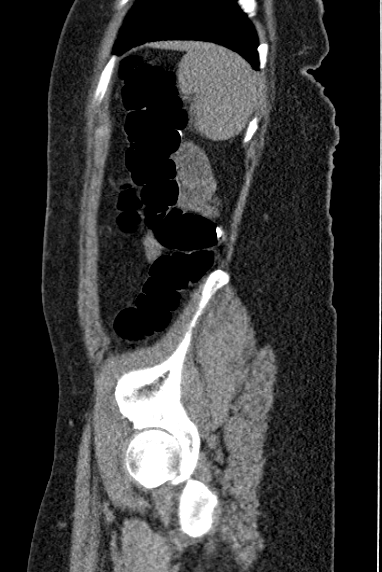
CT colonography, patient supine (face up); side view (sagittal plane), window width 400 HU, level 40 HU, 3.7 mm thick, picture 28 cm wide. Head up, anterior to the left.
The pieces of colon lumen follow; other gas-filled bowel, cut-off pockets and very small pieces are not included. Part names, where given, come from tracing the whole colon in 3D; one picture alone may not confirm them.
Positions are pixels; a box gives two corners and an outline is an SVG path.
The plane lies 10 cm left of the midline. 6 separate pieces of colon lumen.
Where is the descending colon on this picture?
Descending colon near the sigmoid colon, outline M203 251L210 253L209 265L198 277L188 278L184 286L173 289L178 294L176 305L167 310L169 318L160 329L133 336L118 331L116 323L121 313L130 309L138 311L141 308L136 302L139 296L149 295L144 287L150 278H155L150 271L161 257H172L178 253L189 256Z, 2.4 cm wide, filled with gas; descending colon running into the left colic (splenic) flexure, outline M133 59L136 63L128 72L146 66L144 71L154 67L172 75L171 85L176 93L165 97L178 98L180 106L169 110H182L185 116L183 126L168 127L178 134L177 147L165 156L174 167V175L165 181L175 182L176 197L171 204L159 205L165 209L152 213L147 212L143 192L148 183L135 181L127 164L128 150H137L132 146L136 141L129 139L132 135L125 127L128 115L148 109L147 105L127 107V62Z, 2.7 cm wide, gas-filled, no fluid; x1=148 y1=214 x2=163 y2=225, 0.6 cm wide, gas-filled, no fluid; x1=155 y1=211 x2=220 y2=249, 2.3 cm wide, 5% of it is fluid, tagged (420 HU), up to 5 mm deep, fluid at x1=214 y1=227 x2=220 y2=238.
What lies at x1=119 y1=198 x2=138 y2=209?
Transverse colon, 0.8 cm wide, no fluid.
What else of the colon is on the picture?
Transverse colon, x1=122 y1=213 x2=136 y2=224, 0.8 cm wide, no fluid.